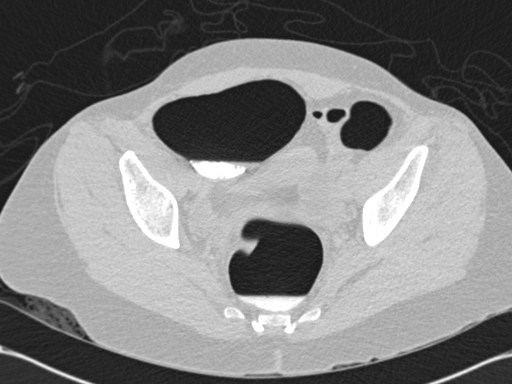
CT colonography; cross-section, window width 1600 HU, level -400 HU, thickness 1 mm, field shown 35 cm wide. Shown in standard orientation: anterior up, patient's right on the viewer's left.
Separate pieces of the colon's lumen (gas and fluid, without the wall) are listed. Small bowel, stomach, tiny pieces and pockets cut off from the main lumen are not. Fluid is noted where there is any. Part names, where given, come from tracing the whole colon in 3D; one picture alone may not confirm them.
Positions are pixels; a box gives two corners and an outline is an SVG path.
The fluid lies against the posterior wall of the bowel, so the patient is supine.
Level: about 10 cm below the iliac crests. 3 separate pieces of colon lumen.
1. Cecum, on the patient's right: x1=153 y1=80 x2=305 y2=179; 5.7 cm wide; about 10% fluid, tagged (900 HU), up to 14 mm deep, fluid at x1=190 y1=159 x2=255 y2=179.
2. Rectum near the sigmoid colon, near the midline: x1=229 y1=220 x2=322 y2=311; 4.7 cm wide; about 15% fluid, tagged bright, near 390 HU, up to 13 mm deep, fluid at x1=237 y1=293 x2=305 y2=311.
3. Sigmoid colon, on the patient's left: x1=341 y1=102 x2=390 y2=149; 2.7 cm wide.
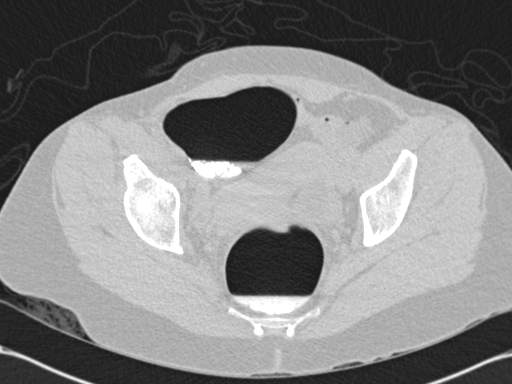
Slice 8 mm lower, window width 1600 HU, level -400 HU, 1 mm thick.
Colon lumen: 2 pieces.
1. Cecum, on the patient's right: x1=164 y1=87 x2=295 y2=178; 5.3 cm wide; about 10% fluid, tagged bright, near 740 HU, up to 15 mm deep, fluid at x1=190 y1=157 x2=252 y2=178.
2. Rectum, across the midline: x1=226 y1=227 x2=322 y2=317; 5.4 cm wide; fluid fills about 20%, tagged (440 HU), up to 17 mm deep, fluid at x1=231 y1=293 x2=311 y2=317.
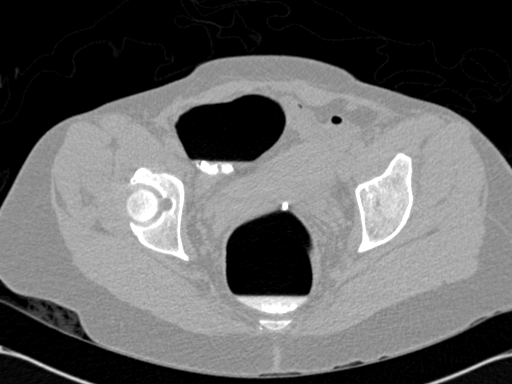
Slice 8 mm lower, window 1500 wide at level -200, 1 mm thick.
The open lumen of the colon shows in 2 places.
1. Cecum, on the patient's right: x1=176 y1=95 x2=284 y2=174; 4.7 cm wide; 10% of it is fluid, contrast-tagged, about 620 HU, up to 12 mm deep, fluid at x1=191 y1=158 x2=247 y2=174.
2. Rectum, near the midline: x1=226 y1=212 x2=311 y2=314; 5.7 cm wide; fluid fills about 15%, contrast-tagged, about 410 HU, up to 15 mm deep, fluid at x1=234 y1=293 x2=307 y2=314.